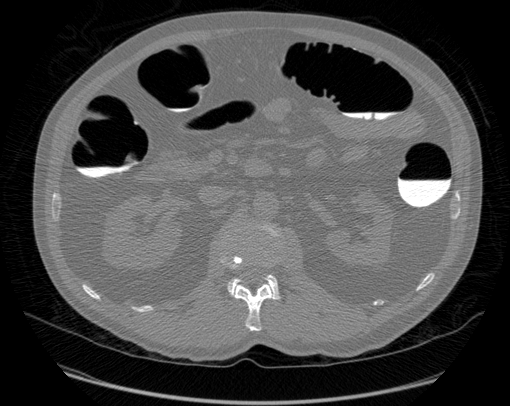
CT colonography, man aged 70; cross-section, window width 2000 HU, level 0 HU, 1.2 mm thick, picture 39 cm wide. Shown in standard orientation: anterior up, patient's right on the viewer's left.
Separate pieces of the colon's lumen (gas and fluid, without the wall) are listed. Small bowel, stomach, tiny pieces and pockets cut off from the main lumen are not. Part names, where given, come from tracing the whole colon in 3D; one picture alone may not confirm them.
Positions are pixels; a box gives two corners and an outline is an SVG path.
Patient supine: fluid settles along the posterior wall.
Height: about 9 cm above the iliac crests. 4 separate pieces of colon lumen.
| Part | Side | Place | Width | Content |
| --- | --- | --- | --- | --- |
| ascending colon | on the patient's right | outline M100 96L116 98L126 106L132 123L144 131L147 145L140 159L131 151L125 155L123 165L135 162L128 168L89 176L78 170L72 154L77 142L85 146L89 154L95 152L81 135L79 127L85 120L110 119V115L88 107Z | 3.2 cm | 10% of it is fluid, tagged bright, near 1000 HU, up to 12 mm deep, fluid at x1=77 y1=161 x2=135 y2=176 |
| transverse colon | on the patient's right | x1=138 y1=45 x2=208 y2=111 | 3.7 cm | a little fluid, tagged bright, near 760 HU, up to 4 mm deep, fluid at x1=169 y1=107 x2=189 y2=111 |
| transverse colon | on the patient's left | outline M296 43H304L305 51L310 44H327L328 54L334 44L340 45L371 57L375 65L384 62L410 86L409 103L399 113L381 119L344 115L338 107L340 101L333 100V93L328 97L326 88L320 96L313 94L297 83L295 75L289 77L283 72L287 53Z | 4.3 cm | about 5% fluid, contrast-tagged, about 970 HU, up to 8 mm deep, fluid at x1=342 y1=110 x2=399 y2=119 |
| descending colon | on the patient's left | x1=399 y1=143 x2=450 y2=206 | 3.6 cm | 45% of it is fluid, tagged (1130 HU), up to 23 mm deep, fluid at x1=399 y1=177 x2=449 y2=206 |
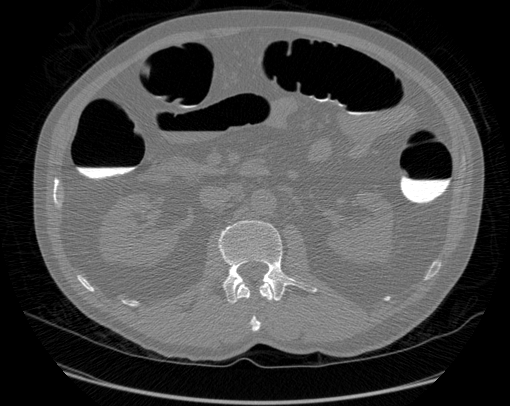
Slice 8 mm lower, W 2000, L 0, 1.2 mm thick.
Colon lumen: 4 pieces.
| Part | Side | Place | Width | Content |
| --- | --- | --- | --- | --- |
| ascending colon | on the patient's right | x1=71 y1=99 x2=144 y2=177 | 4.7 cm | fluid fills about 15%, contrast-tagged, about 1080 HU, up to 10 mm deep, fluid at x1=77 y1=165 x2=135 y2=177 |
| transverse colon | on the patient's right | x1=141 y1=43 x2=212 y2=104 | 3.8 cm | gas-filled; some tagged residue lies along the wall |
| transverse colon | on the patient's left | outline M298 39L308 40L311 45L314 41L333 47L341 45L364 54L392 72L394 80L400 82L402 95L395 104L374 109L373 113L350 114L347 105L331 98L330 92L321 98L303 93L299 81L295 82V90L285 89L276 75H267L263 64L265 52L272 43L283 41L287 44L285 55L289 56L293 42Z | 4.1 cm | gas-filled; some tagged residue lies along the wall |
| descending colon | on the patient's left | x1=400 y1=131 x2=451 y2=202 | 3.4 cm | fluid fills about 35%, tagged bright, near 1120 HU, up to 20 mm deep, fluid at x1=404 y1=177 x2=449 y2=202 |
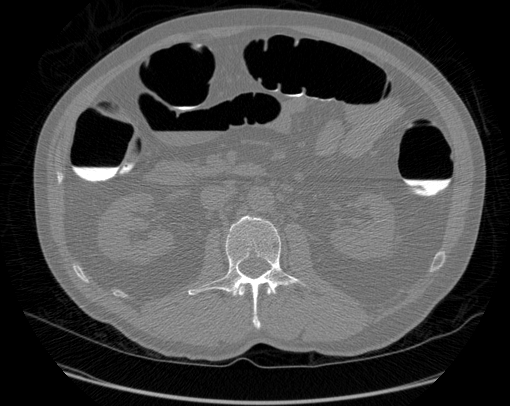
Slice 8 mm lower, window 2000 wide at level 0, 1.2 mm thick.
Colon lumen: 4 pieces.
| Part | Side | Place | Width | Content |
| --- | --- | --- | --- | --- |
| ascending colon | on the patient's right | x1=71 y1=109 x2=132 y2=180 | 4.0 cm | fluid fills about 20%, tagged (1170 HU), up to 15 mm deep, fluid at x1=73 y1=161 x2=132 y2=180 |
| transverse colon | on the patient's right | x1=140 y1=43 x2=214 y2=105 | 4.4 cm | gas, with bright residue at its wall |
| transverse colon | on the patient's left | x1=244 y1=35 x2=385 y2=103 | 4.2 cm | gas-filled; some tagged residue lies along the wall |
| descending colon | on the patient's left | x1=398 y1=125 x2=452 y2=195 | 3.9 cm | fluid fills about 20%, tagged (1020 HU), up to 15 mm deep, fluid at x1=404 y1=177 x2=449 y2=195 |